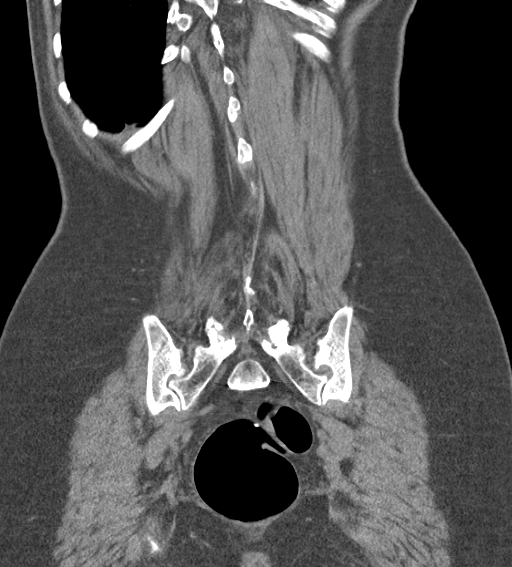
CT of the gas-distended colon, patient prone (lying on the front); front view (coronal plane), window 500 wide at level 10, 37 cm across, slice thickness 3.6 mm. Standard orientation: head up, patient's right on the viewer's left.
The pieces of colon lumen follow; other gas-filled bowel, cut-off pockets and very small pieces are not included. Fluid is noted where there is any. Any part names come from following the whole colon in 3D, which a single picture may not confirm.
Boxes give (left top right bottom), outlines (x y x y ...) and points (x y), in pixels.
The open lumen of the colon shows in 2 places.
1. Rectum, across the midline: (195 422 296 518); 5.4 cm wide.
2. Rectosigmoid region: (273 409 310 451); 2.1 cm wide.